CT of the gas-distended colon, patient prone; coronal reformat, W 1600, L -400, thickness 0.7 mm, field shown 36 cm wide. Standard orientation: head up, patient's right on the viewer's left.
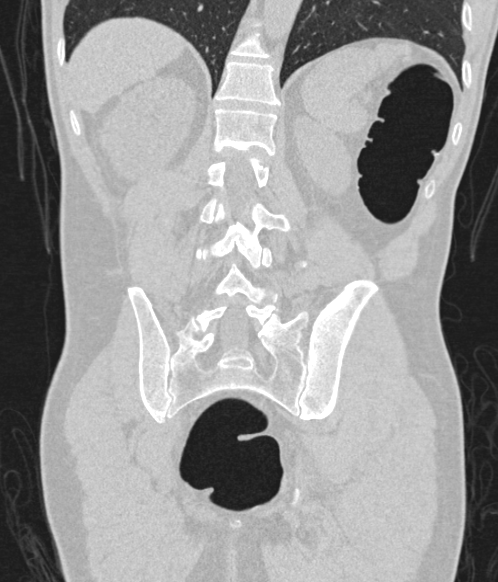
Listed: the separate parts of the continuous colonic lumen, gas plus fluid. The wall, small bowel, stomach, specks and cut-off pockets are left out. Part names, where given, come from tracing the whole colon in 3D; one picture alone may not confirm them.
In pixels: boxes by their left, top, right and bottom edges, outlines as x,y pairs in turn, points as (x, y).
The open lumen of the colon shows in 2 places.
Rectum, near the midline, at (l=180, t=399, r=282, b=510): 4.8 cm wide, filled with gas. Descending colon near the splenic flexure, on the patient's left, at outline (416,65,433,68,436,71,432,75,448,84,452,109,444,143,440,149,430,150,433,159,423,177,416,180,418,188,409,211,398,220,384,221,370,211,360,193,359,180,363,174,358,158,367,146,366,141,373,141,368,136,372,125,385,121,378,113,391,93,389,85): 4.8 cm wide, filled with gas.